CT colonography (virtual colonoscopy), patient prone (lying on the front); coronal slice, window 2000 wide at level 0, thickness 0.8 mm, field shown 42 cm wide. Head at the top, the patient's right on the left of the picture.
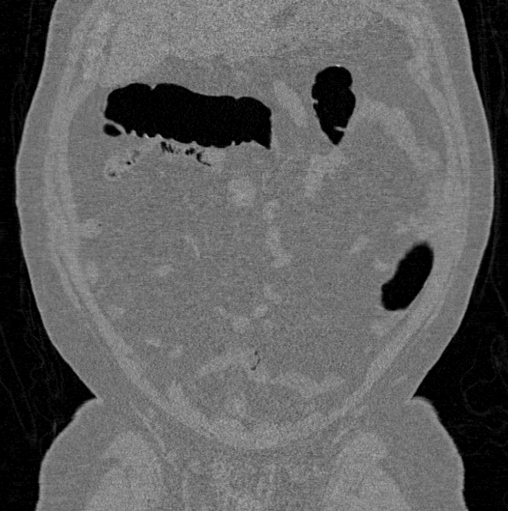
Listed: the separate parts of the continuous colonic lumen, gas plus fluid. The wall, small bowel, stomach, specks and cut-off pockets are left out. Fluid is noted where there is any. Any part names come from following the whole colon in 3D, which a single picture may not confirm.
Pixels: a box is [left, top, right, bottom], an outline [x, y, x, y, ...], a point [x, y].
The open lumen of the colon shows in 4 places.
1. Transverse colon, on the patient's right: [105, 83, 270, 148]; 4.3 cm wide.
2. Transverse colon, on the patient's right: [105, 125, 119, 135]; 0.7 cm wide.
3. Transverse colon, on the patient's left: [312, 67, 354, 143]; 2.9 cm wide.
4. Sigmoid colon, on the patient's left: outline [419, 245, 425, 245, 431, 251, 432, 256, 431, 266, 422, 286, 404, 307, 386, 308, 382, 300, 383, 285, 393, 279, 401, 261, 414, 247]; 2.4 cm wide.